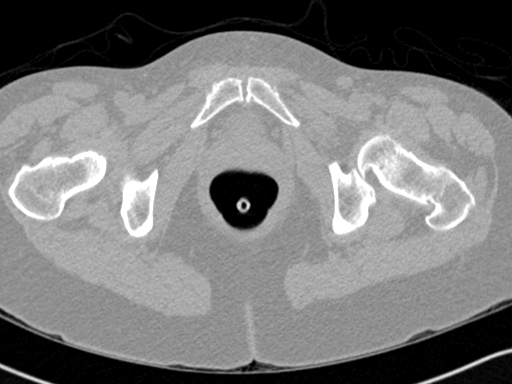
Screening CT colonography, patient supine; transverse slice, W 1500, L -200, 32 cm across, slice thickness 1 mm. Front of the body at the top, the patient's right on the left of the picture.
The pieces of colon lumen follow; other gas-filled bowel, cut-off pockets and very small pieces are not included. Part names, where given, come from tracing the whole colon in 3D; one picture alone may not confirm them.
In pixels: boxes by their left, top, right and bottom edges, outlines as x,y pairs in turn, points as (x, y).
The slice lies about 16 cm below the iliac crests. Colon lumen: one piece.
| Part | Side | Place | Width | Content |
| --- | --- | --- | --- | --- |
| colonic loop | near the midline | (l=210, t=172, r=277, b=227) | 3.1 cm | no fluid |